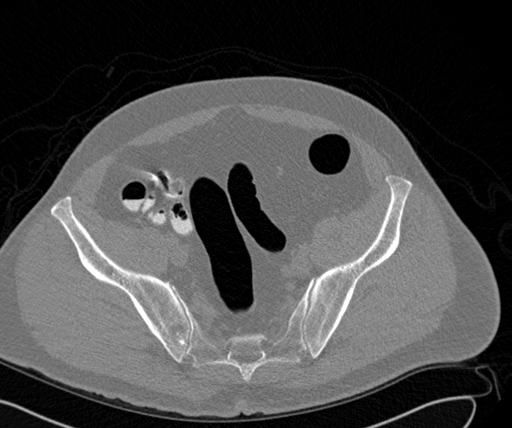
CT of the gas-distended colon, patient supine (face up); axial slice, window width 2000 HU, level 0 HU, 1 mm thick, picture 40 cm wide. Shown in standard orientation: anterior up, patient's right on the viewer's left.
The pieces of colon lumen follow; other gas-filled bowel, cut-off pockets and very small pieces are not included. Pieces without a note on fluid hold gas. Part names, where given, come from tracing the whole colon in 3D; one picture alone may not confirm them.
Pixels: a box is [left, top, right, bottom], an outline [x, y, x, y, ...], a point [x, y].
Height: about 8 cm below the top of the iliac crests. 3 separate pieces of colon lumen.
Sigmoid colon near the rectum, near the midline, at outline [201, 178, 212, 181, 224, 192, 247, 250, 252, 301, 245, 308, 231, 309, 224, 301, 210, 256, 196, 229, 190, 192]: 3.1 cm wide, gas-filled; some tagged residue lies along the wall. Sigmoid colon, near the midline, at outline [236, 164, 246, 167, 251, 176, 251, 183, 254, 185, 254, 196, 258, 201, 259, 209, 283, 234, 284, 244, 281, 249, 269, 250, 259, 244, 237, 215, 228, 190, 230, 171]: 2.0 cm wide. Sigmoid colon, on the patient's left, at [309, 135, 349, 173]: 2.9 cm wide.